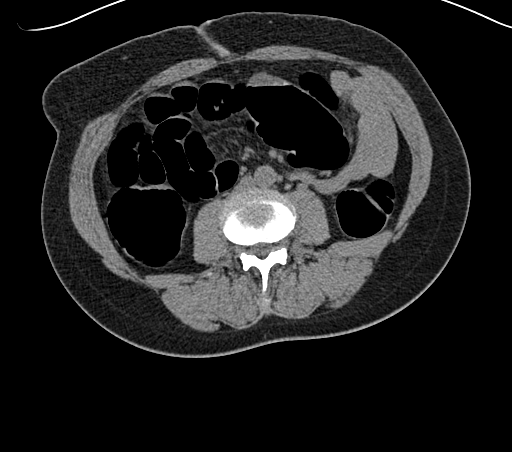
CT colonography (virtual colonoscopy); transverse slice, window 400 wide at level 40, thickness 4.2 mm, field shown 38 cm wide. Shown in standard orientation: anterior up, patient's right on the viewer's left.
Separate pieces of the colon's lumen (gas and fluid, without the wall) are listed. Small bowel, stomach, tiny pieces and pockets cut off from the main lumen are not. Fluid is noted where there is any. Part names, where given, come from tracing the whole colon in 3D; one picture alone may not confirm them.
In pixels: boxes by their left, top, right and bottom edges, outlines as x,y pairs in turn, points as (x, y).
The fluid lies against the anterior wall of the bowel, so the patient is prone.
Level: about 3 cm above the top of the iliac crests. The open lumen of the colon shows in 5 places.
| Part | Side | Place | Width | Content |
| --- | --- | --- | --- | --- |
| ascending colon | on the patient's right | (l=109, t=189, r=184, b=260) | 3.2 cm | gas |
| transverse colon | on the patient's left | outline (260,74,282,78,335,121,346,145,341,163,332,167,295,164,290,160,290,156,298,157,295,147,274,145,259,133,257,128,262,121,248,107,245,85) | 4.2 cm | about 10% fluid, not tagged, about 30 HU, up to 14 mm deep, fluid at (l=245, t=74, r=293, b=92) |
| descending colon | on the patient's left | (l=337, t=191, r=382, b=236) | 2.6 cm | gas |
| descending colon | on the patient's left | (l=374, t=191, r=391, b=211) | 0.6 cm | gas |
| descending colon | on the patient's left | (l=378, t=182, r=391, b=195) | 0.5 cm | gas |
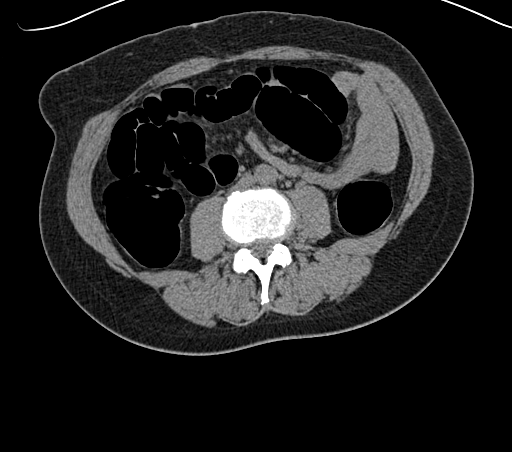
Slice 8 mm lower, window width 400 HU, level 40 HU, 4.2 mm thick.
Colon lumen: 3 pieces.
| Part | Side | Place | Width | Content |
| --- | --- | --- | --- | --- |
| ascending colon near the cecum | on the patient's right | (l=105, t=175, r=183, b=265) | 4.0 cm | gas |
| transverse colon | on the patient's left | outline (261,84,268,88,283,88,288,96,294,94,318,110,330,127,337,128,339,143,336,151,326,159,310,156,272,131,257,112,257,102,263,89) | 3.3 cm | a trace of fluid |
| descending colon | on the patient's left | (l=338, t=182, r=391, b=229) | 3.4 cm | gas |
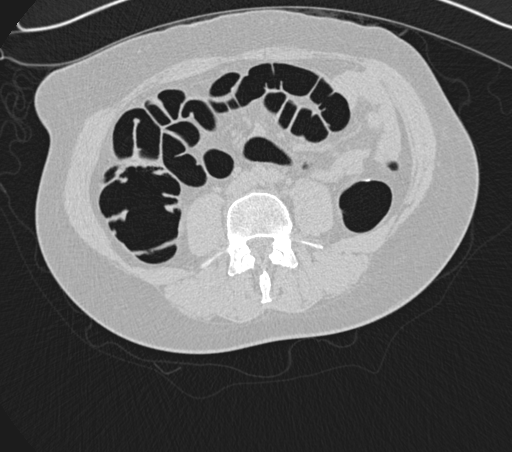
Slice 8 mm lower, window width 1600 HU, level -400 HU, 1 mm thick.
The open lumen of the colon shows in 6 places.
| Part | Side | Place | Width |
| --- | --- | --- | --- |
| cecum near the ascending colon | on the patient's right | (l=100, t=167, r=180, b=250) | 3.3 cm |
| upper cecum or lowest ascending colon | on the patient's right | outline (171,246,175,246,173,254,169,258,159,262,147,262,137,256,143,254,148,255,153,253,154,251,162,250) | 0.9 cm |
| transverse colon | near the midline | (l=265, t=93, r=284, b=111) | 1.2 cm |
| transverse colon | near the midline | (l=279, t=102, r=295, b=127) | 0.8 cm |
| transverse colon | on the patient's left | outline (302,109,309,110,310,116,313,117,316,115,322,123,327,133,320,140,312,141,307,139,302,133,295,134,291,131,292,126) | 1.6 cm |
| descending colon | on the patient's left | (l=340, t=181, r=391, b=231) | 3.2 cm |